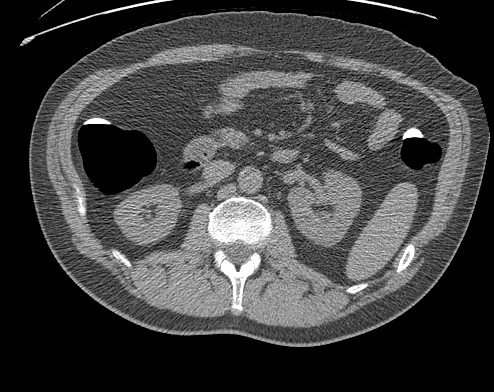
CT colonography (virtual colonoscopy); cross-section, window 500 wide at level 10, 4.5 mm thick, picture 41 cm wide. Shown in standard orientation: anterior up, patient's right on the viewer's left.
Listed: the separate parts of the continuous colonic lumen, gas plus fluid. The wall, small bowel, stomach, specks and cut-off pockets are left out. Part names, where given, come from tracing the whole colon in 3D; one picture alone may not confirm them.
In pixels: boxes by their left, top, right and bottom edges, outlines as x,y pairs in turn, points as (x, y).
The fluid lies against the front wall of the bowel, so the patient is prone (lying on the front).
The slice lies about 8 cm above the top of the iliac crests. 2 separate pieces of colon lumen.
1. Ascending colon near the hepatic flexure, on the patient's right: (l=79, t=119, r=155, b=187); 4.5 cm wide; about 5% fluid, tagged bright, near 830 HU, up to 6 mm deep, fluid at (l=85, t=119, r=109, b=125).
2. Descending colon, on the patient's left: outline (410,129,418,130,422,135,423,140,429,144,435,144,438,146,440,154,437,159,434,161,425,159,418,167,409,165,409,163,403,159,401,153,405,141,403,137); 2.2 cm wide; fluid fills about 15%, tagged bright, near 1060 HU, up to 10 mm deep, fluid at (l=403, t=129, r=422, b=140).